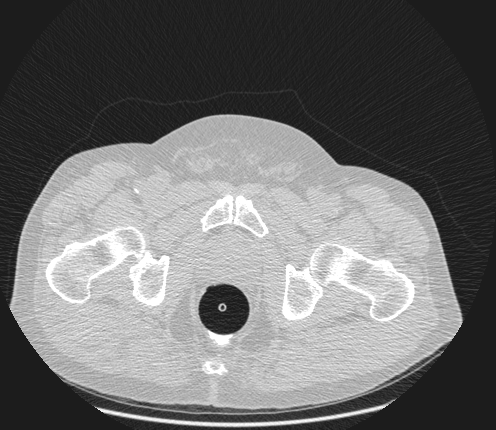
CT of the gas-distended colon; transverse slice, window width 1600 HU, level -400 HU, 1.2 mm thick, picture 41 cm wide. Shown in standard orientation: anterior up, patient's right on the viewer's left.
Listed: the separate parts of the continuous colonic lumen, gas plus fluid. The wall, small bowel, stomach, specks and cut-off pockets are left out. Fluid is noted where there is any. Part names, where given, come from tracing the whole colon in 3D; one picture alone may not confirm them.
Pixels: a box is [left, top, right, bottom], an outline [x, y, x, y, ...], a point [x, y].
The fluid lies against the back wall of the bowel, so the patient is supine (face up).
The slice lies about 16 cm below the top of the iliac crests. One piece of colon lumen.
1. Rectum: [199, 284, 248, 344]; 3.9 cm wide; 10% of it is fluid, tagged (700 HU), up to 13 mm deep, fluid at [207, 329, 233, 344].